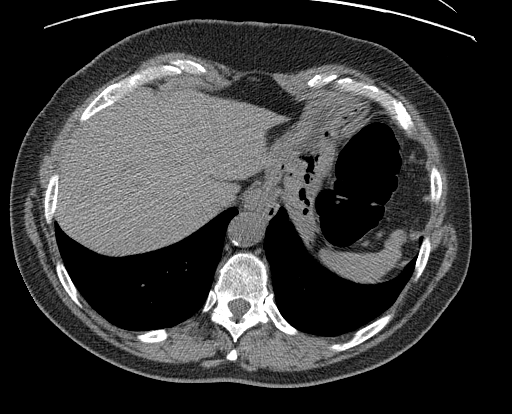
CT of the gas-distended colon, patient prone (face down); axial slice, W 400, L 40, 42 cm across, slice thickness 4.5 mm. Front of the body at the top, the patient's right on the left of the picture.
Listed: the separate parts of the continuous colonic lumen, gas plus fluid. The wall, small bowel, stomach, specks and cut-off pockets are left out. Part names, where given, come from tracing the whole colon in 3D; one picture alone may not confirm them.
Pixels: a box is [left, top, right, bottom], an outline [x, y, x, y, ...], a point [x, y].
Height: about 17 cm above the iliac crests. The open lumen of the colon shows in one place.
1. Splenic flexure, on the patient's left: outline [372, 124, 387, 127, 397, 145, 399, 166, 390, 173, 396, 179, 395, 187, 388, 190, 383, 203, 367, 202, 372, 209, 383, 209, 374, 225, 348, 244, 334, 243, 322, 228, 317, 201, 323, 193, 332, 194, 330, 207, 353, 200, 337, 191, 336, 182, 347, 180, 337, 176, 336, 166, 348, 143]; 4.3 cm wide; gas only.